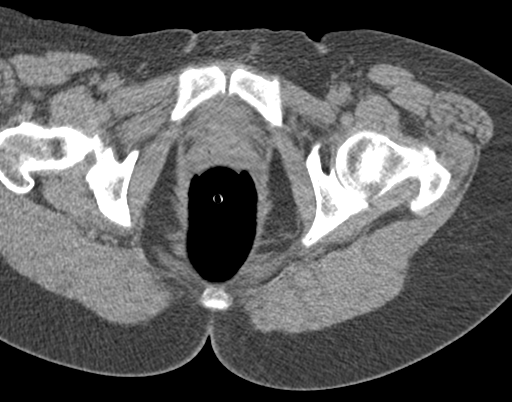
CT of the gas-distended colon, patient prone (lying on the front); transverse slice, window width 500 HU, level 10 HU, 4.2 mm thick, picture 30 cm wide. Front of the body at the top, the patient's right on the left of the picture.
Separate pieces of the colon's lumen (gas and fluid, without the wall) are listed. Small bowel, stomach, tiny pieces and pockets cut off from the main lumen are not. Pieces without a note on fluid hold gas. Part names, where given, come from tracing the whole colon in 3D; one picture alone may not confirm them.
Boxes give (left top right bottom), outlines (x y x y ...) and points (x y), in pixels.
Level: about 14 cm below the iliac crests. The open lumen of the colon shows in one place.
1. Rectum: (190 170 254 278); 3.7 cm wide.